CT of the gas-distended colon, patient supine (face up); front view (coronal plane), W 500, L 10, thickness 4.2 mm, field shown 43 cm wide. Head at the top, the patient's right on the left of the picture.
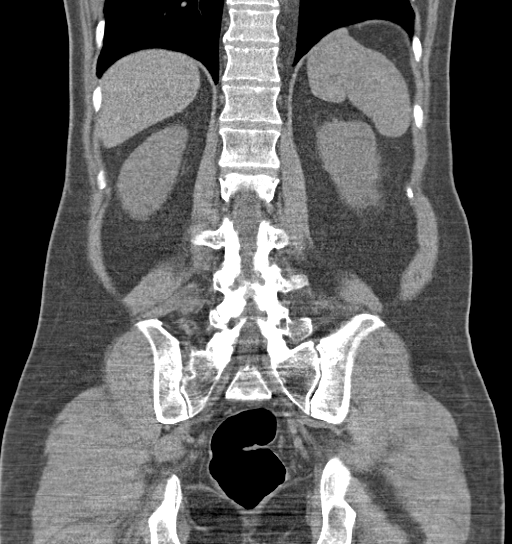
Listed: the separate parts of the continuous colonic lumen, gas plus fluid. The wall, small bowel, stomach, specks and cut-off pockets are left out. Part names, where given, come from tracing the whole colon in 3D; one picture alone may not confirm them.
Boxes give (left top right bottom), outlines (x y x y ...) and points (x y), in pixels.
The open lumen of the colon shows in one place.
1. Rectum near the sigmoid colon, near the midline: (210 410 284 507); 4.0 cm wide; no fluid.